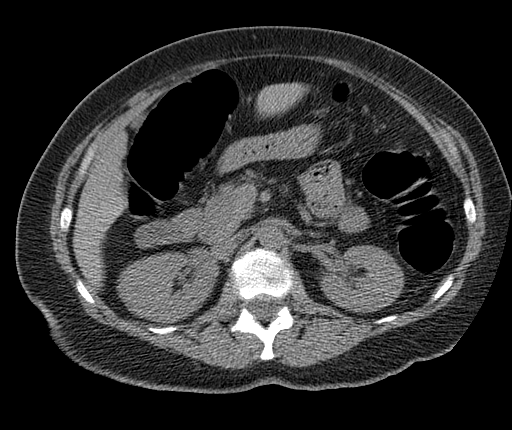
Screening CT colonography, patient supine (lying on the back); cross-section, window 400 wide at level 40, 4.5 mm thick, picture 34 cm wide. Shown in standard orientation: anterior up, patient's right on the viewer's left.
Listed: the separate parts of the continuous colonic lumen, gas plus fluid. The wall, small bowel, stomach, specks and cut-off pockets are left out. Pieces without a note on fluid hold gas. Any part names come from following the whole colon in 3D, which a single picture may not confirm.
In pixels: boxes by their left, top, right and bottom edges, outlines as x,y pairs in turn, points as (x, y).
Height: about 9 cm above the iliac crests. Colon lumen: 5 pieces.
Transverse colon running into the hepatic flexure, on the patient's right, at outline (210,71,217,71,230,81,235,101,222,118,221,128,210,146,197,152,189,167,176,165,182,176,171,173,177,184,175,191,165,196,155,194,129,168,137,138,152,112,171,91,186,84,202,95,194,80): 4.3 cm wide. Splenic flexure, on the patient's left, at (l=363, t=153, r=414, b=196): 2.7 cm wide. Splenic flexure, on the patient's left, at (l=401, t=222, r=451, b=269): 2.9 cm wide. Splenic flexure, on the patient's left, at (l=404, t=199, r=434, b=213): 0.6 cm wide. Splenic flexure, on the patient's left, at (l=411, t=212, r=439, b=220): 0.5 cm wide.
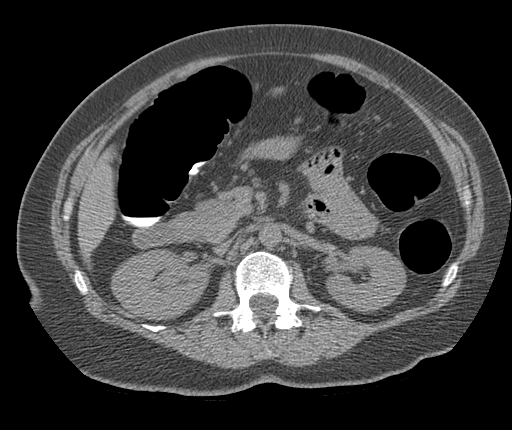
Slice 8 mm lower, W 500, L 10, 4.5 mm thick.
4 separate pieces of colon lumen.
Transverse colon running into the hepatic flexure, on the patient's right, at outline (216,67,226,68,245,81,248,102,243,113,233,121,228,116,224,118,227,130,214,151,197,172,191,173,190,166,173,199,155,194,167,207,154,224,139,226,127,221,123,217,120,178,132,128,162,93): 5.1 cm wide, 5% of it is fluid, tagged (370 HU), up to 9 mm deep, fluid at (l=190, t=160, r=204, b=173) and (l=123, t=213, r=160, b=226). Transverse colon, on the patient's left, at (l=312, t=74, r=363, b=111): 2.1 cm wide. Splenic flexure running into the transverse colon, on the patient's left, at (l=369, t=154, r=438, b=209): 3.1 cm wide. Descending colon near the splenic flexure, on the patient's left, at (l=400, t=223, r=449, b=272): 3.2 cm wide.
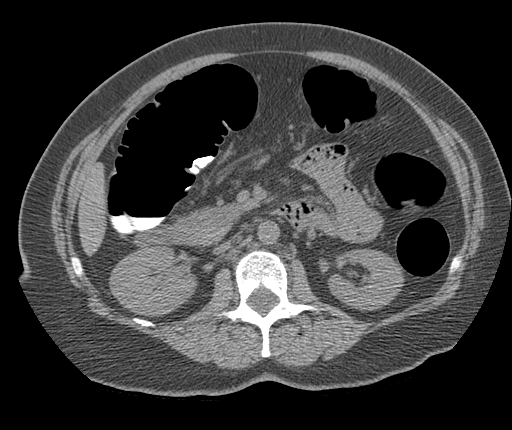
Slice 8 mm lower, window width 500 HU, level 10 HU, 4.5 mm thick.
4 separate pieces of colon lumen.
Stretch from the transverse colon to the ascending colon, on the patient's right, at outline (225,65,243,70,254,84,255,105,249,120,234,128,224,118,220,119,226,133,219,134,220,142,212,143,216,147,214,158,196,173,189,166,182,166,193,180,182,189,182,195,164,219,147,230,120,232,111,219,110,199,113,178,119,172,117,159,125,156,119,148,131,147,123,142,125,132,130,130,129,122,139,121,137,114,150,104,159,109,163,104,156,97,170,84,204,68): 4.4 cm wide, about 10% fluid, tagged bright, near 420 HU, up to 14 mm deep, fluid at (l=190, t=155, r=214, b=173) and (l=111, t=213, r=165, b=233). Transverse colon, on the patient's left, at (l=304, t=67, r=374, b=131): 3.2 cm wide. Transverse colon near the splenic flexure, on the patient's left, at (l=377, t=154, r=443, b=203): 2.7 cm wide. Descending colon near the splenic flexure, on the patient's left, at (l=398, t=219, r=447, b=274): 3.3 cm wide.